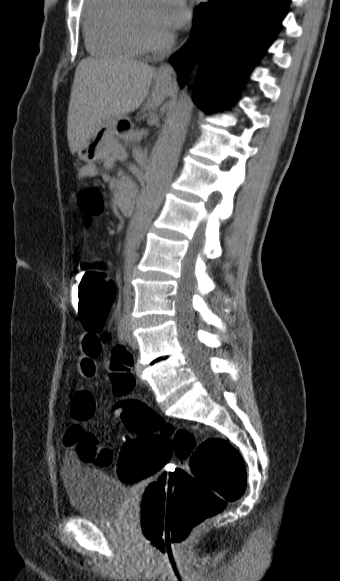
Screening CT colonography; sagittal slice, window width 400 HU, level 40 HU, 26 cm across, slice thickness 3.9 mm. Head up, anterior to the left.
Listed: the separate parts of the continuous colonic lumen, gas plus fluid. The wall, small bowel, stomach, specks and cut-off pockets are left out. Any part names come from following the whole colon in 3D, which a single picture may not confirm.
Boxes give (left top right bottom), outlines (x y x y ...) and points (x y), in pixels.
Patient prone (lying on the front): fluid settles along the anterior wall.
The plane lies in the midline. Colon lumen: 7 pieces.
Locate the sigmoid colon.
(118 437 169 481), 2.8 cm wide, filled with gas; (122 403 161 430), 2.0 cm wide, filled with gas.
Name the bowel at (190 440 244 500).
Rectosigmoid region, 3.3 cm wide, filled with gas.
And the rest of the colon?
Transverse colon, (73 272 114 331), 3.0 cm wide, about 15% fluid, tagged (660 HU), up to 10 mm deep, fluid at (73 272 85 311).
Rectum, (143 483 163 549), 1.5 cm wide, filled with gas.
Rectum, outline (176 470 183 472 224 503 221 509 191 525 180 539 174 538 172 529), 2.9 cm wide, filled with gas.
Rectosigmoid region, (178 435 190 451), 1.0 cm wide, gas-filled, no fluid.